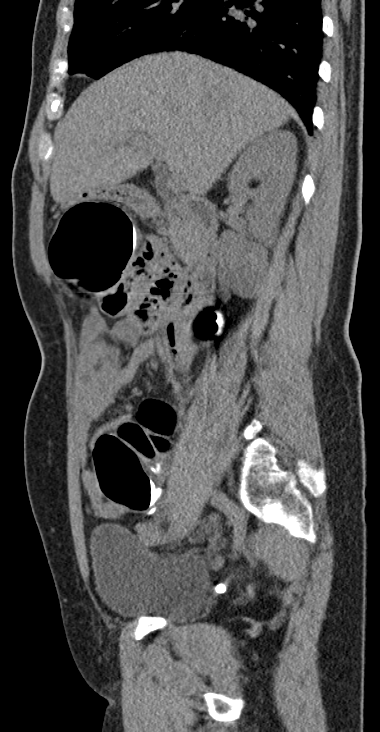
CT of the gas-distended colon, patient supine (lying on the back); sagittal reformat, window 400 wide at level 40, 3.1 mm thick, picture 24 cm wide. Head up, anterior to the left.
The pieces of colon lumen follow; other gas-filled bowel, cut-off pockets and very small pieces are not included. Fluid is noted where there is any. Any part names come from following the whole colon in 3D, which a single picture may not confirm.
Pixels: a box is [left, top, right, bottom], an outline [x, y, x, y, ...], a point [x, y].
The plane lies 4 cm right of the midline. The open lumen of the colon shows in 5 places.
1. Right colic (hepatic) flexure: [50, 203, 131, 288]; 4.6 cm wide; gas-filled; some tagged residue lies along the wall.
2. Cecum: outline [105, 435, 111, 436, 134, 454, 140, 470, 159, 489, 152, 504, 142, 508, 133, 507, 104, 492, 94, 450]; 2.6 cm wide; fluid fills about 5%, tagged (780 HU), up to 8 mm deep, fluid at [148, 481, 159, 504].
3. Cecum: outline [126, 425, 134, 425, 139, 427, 151, 449, 150, 455, 148, 455, 144, 451, 141, 451, 132, 442, 122, 437, 120, 433, 122, 427]; 1.0 cm wide.
4. Cecum near the ascending colon: [140, 402, 172, 433]; 1.6 cm wide.
5. Ascending colon: [197, 314, 215, 333]; 1.0 cm wide.